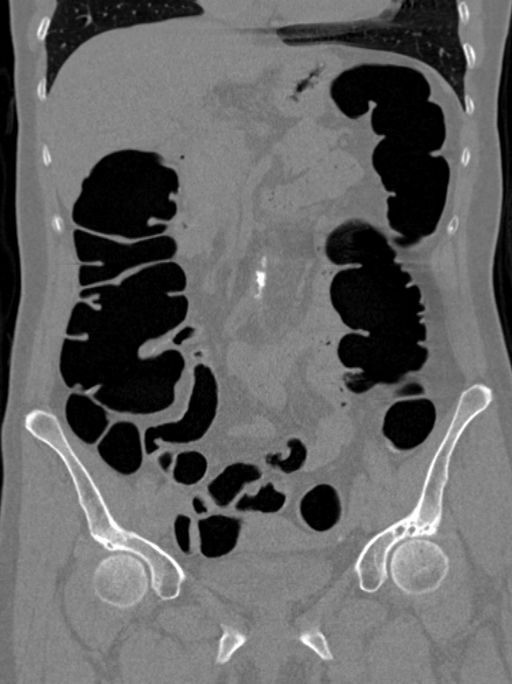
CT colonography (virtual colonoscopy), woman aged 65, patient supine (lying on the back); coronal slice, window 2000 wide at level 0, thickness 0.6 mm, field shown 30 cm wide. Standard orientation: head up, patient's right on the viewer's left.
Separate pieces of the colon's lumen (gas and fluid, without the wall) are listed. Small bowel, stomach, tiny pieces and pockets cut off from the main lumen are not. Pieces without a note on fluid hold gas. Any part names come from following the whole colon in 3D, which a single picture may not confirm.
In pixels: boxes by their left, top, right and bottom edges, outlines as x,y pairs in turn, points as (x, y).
8 separate pieces of colon lumen.
Cecum, on the patient's right, at (l=61, t=262, r=186, b=413): 3.6 cm wide, almost all gas. Right colic (hepatic) flexure, on the patient's right, at (l=73, t=150, r=177, b=237): 4.3 cm wide. Ascending colon near the right colic (hepatic) flexure, on the patient's right, at outline (77,229,124,246,167,236,173,240,175,249,170,257,139,262,124,268,112,278,81,284,81,266,103,266,105,263,101,260,80,260,74,235): 1.6 cm wide. Sigmoid colon, on the patient's left, at (l=301, t=485, r=338, b=530): 2.1 cm wide. Transverse colon, on the patient's left, at (l=325, t=220, r=426, b=391): 3.9 cm wide, almost all gas. Descending colon running into the splenic flexure, on the patient's left, at outline (361,66,406,67,418,72,428,86,426,100,437,105,442,115,443,140,428,155,442,157,446,162,444,202,433,230,406,245,396,241,404,235,391,226,388,217,388,199,396,193,387,189,373,163,375,149,386,137,372,125,377,102,369,99,366,111,349,116,332,96,336,79): 3.4 cm wide. Sigmoid-descending junction, on the patient's left, at (l=383, t=400, r=434, b=448): 2.6 cm wide. Sigmoid-descending junction, on the patient's left, at (l=403, t=384, r=421, b=394): 0.6 cm wide.